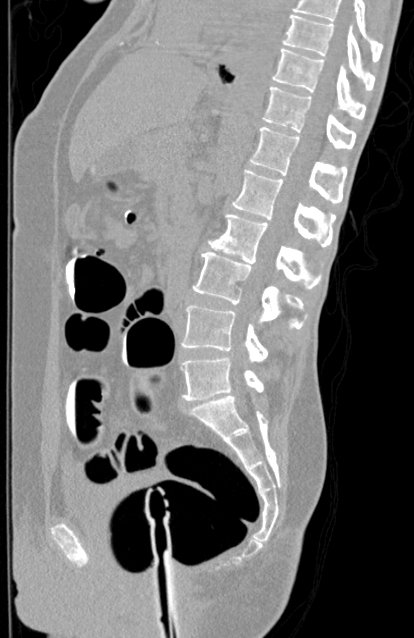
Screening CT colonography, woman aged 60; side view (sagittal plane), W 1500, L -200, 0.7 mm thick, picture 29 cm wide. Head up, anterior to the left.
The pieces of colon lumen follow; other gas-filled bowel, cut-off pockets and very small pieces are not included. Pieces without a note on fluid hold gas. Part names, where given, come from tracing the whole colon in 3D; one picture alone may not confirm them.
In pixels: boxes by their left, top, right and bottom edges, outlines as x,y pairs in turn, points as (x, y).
The fluid lies against the anterior wall of the bowel, so the patient is prone (lying on the front).
The plane lies in the midline. Colon lumen: 5 pieces.
1. Transverse colon: (l=66, t=257, r=125, b=312); 3.6 cm wide; 10% of it is fluid, contrast-tagged, about 1120 HU, up to 8 mm deep, fluid at (l=66, t=257, r=77, b=299).
2. Sigmoid colon: (l=66, t=380, r=101, b=442); 1.9 cm wide; fluid fills about 25%, contrast-tagged, about 760 HU, up to 8 mm deep, fluid at (l=66, t=383, r=76, b=433).
3. Rectum: (l=111, t=489, r=152, b=571); 2.6 cm wide; gas, with bright residue at its wall.
4. Sigmoid colon: (l=123, t=318, r=173, b=367); 3.4 cm wide; under 5% fluid, tagged bright, near 810 HU, up to 4 mm deep, fluid at (l=123, t=350, r=127, b=360).
5. Rectum near the sigmoid colon: (l=160, t=446, r=258, b=564); 4.3 cm wide; gas-filled; some tagged residue lies along the wall.